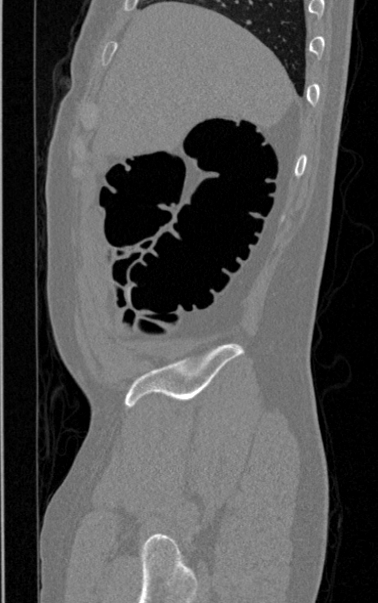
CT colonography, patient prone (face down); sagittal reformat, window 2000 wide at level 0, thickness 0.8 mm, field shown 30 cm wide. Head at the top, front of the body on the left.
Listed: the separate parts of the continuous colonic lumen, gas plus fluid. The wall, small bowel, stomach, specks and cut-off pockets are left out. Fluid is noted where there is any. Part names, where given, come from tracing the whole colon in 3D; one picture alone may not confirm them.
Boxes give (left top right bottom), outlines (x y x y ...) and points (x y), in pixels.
The plane lies 11 cm right of the midline. 3 separate pieces of colon lumen.
| Part | Place | Width | Content |
| --- | --- | --- | --- |
| transverse colon | (100 152 184 246) | 4.1 cm | gas |
| stretch from the hepatic flexure to the cecum | outline (213 119 237 127 248 122 262 136 260 144 271 147 276 174 263 180 274 183 267 193 272 204 266 215 247 212 262 220 260 231 253 232 257 240 247 245 245 259 235 257 237 269 220 268 228 280 219 291 208 290 209 304 193 303 187 310 178 303 167 312 176 319 154 318 147 315 157 312 132 303 138 285 131 269 147 266 147 253 159 256 154 247 163 233 182 240 174 228 179 212 204 180 220 175 199 167 184 148 191 130) | 5.5 cm | gas, with bright residue at its wall |
| cecum | (140 319 162 332) | 0.8 cm | gas |